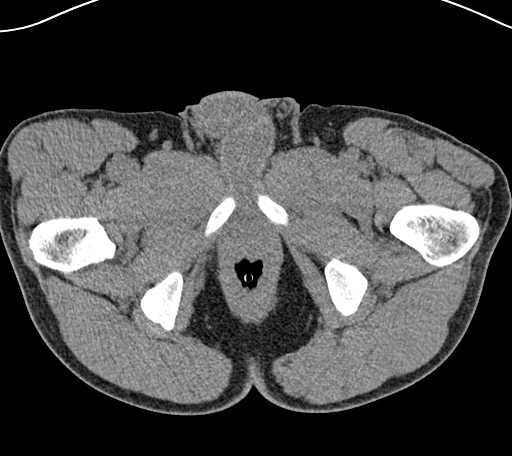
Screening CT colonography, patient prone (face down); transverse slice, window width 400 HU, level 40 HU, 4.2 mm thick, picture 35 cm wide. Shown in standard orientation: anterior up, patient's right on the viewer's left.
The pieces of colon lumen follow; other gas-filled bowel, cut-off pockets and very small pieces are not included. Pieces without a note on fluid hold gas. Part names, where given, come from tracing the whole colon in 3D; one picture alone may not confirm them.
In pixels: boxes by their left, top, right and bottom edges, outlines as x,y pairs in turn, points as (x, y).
The slice lies about 20 cm below the iliac crests. The open lumen of the colon shows in one place.
1. Rectum, near the midline: (l=237, t=262, r=259, b=285); 0.6 cm wide.